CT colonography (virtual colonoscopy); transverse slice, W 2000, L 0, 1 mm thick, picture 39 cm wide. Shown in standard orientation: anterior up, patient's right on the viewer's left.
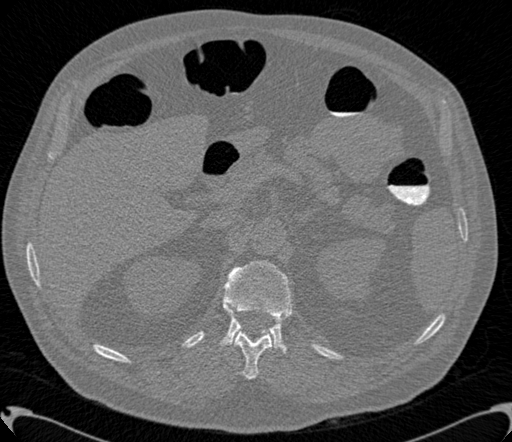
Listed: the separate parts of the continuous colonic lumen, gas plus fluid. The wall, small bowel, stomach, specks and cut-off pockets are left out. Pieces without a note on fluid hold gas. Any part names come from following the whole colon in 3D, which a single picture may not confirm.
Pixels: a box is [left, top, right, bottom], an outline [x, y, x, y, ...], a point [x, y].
Patient supine: fluid settles along the posterior wall.
Height: about 11 cm above the iliac crests. Colon lumen: 4 pieces.
Transverse colon, on the patient's right, at [85, 74, 151, 126]: 3.4 cm wide. Transverse colon, near the midline, at [184, 40, 265, 95]: 3.2 cm wide. Transverse colon, on the patient's left, at [325, 67, 375, 116]: 3.2 cm wide, about 5% fluid, tagged (760 HU), up to 5 mm deep, fluid at [331, 110, 358, 116]. Descending colon near the left colic (splenic) flexure, on the patient's left, at [388, 158, 428, 204]: 2.6 cm wide, about 45% fluid, tagged bright, near 770 HU, up to 17 mm deep, fluid at [388, 183, 428, 204].